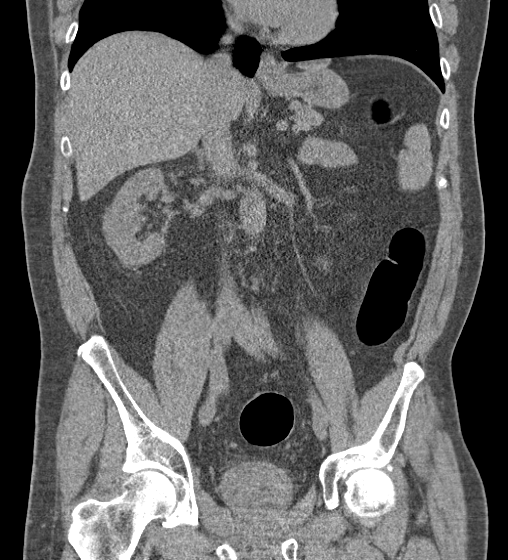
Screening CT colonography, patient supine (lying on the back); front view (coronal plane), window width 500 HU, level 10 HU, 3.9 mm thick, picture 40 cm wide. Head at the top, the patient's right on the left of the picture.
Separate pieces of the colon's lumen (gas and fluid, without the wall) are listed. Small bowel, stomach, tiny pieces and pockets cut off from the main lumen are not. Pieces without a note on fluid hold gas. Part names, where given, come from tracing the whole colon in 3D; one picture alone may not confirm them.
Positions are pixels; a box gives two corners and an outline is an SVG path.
2 separate pieces of colon lumen.
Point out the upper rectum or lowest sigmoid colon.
Near the midline, x1=241 y1=393 x2=292 y2=444, 3.7 cm wide.
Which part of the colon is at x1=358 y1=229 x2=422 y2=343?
Descending colon near the sigmoid colon, 3.3 cm wide.